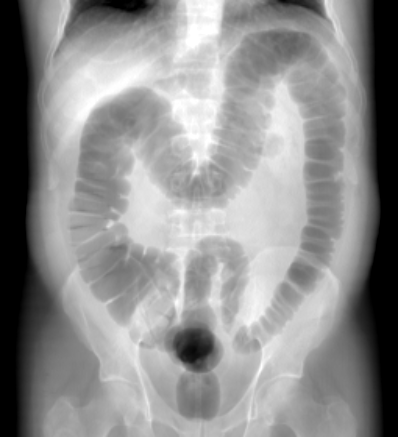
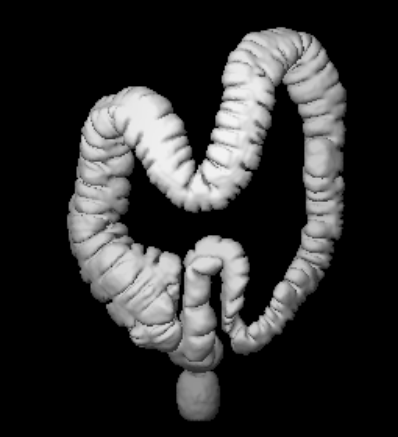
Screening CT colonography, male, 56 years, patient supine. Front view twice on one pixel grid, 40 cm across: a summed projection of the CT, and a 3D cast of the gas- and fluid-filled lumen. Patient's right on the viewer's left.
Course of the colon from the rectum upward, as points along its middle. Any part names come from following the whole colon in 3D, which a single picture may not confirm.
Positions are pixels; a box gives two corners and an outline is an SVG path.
Rectum: (x=188, y=410), (x=193, y=372), (x=191, y=349), (x=196, y=351).
Rectosigmoid region: (x=196, y=351), (x=189, y=345), (x=196, y=324).
Sigmoid colon: (x=196, y=324), (x=195, y=289), (x=210, y=255), (x=234, y=271), (x=229, y=308), (x=241, y=338), (x=271, y=325).
Sigmoid-descending junction: (x=271, y=325), (x=292, y=294), (x=308, y=266), (x=315, y=249).
Descending colon: (x=315, y=249), (x=322, y=210), (x=323, y=175), (x=328, y=138), (x=318, y=100), (x=307, y=65).
Left colic (splenic) flexure: (x=307, y=65), (x=279, y=47), (x=265, y=55).
Transverse colon: (x=265, y=55), (x=245, y=78), (x=245, y=116), (x=235, y=154), (x=216, y=184), (x=179, y=181), (x=163, y=150), (x=147, y=122).
Hepatic flexure: (x=147, y=122), (x=120, y=117), (x=108, y=140).
Ascending colon: (x=108, y=140), (x=100, y=178), (x=100, y=217), (x=107, y=252), (x=129, y=280), (x=152, y=298).
Upper cecum or lowest ascending colon: (x=152, y=298), (x=155, y=330).
Cecum: (x=155, y=330), (x=158, y=314).
The colon measures 142 cm along its middle. It holds 2,030 mL of gas and 100 mL of fluid. Most fluid lies in the ascending colon (60 mL). The lumen is widest in the ascending colon (4.4 cm). Above the top of the iliac crests, the splenic flexure rises 20 cm and the hepatic flexure 12 cm.